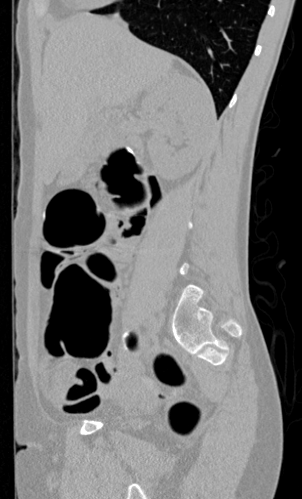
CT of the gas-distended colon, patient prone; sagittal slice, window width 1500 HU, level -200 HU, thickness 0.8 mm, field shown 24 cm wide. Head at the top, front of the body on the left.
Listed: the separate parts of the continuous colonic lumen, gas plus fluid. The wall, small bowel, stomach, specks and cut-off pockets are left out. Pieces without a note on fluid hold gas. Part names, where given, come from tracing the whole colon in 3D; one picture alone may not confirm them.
In pixels: boxes by their left, top, right and bottom edges, outlines as x,y pairs in turn, points as (x, y).
The plane lies 4 cm right of the midline. Colon lumen: 6 pieces.
| Part | Place | Width | Content |
| --- | --- | --- | --- |
| transverse colon | (l=43, t=190, r=104, b=247) | 4.0 cm | gas |
| cecum | (l=45, t=264, r=110, b=357) | 4.6 cm | gas |
| cecum | (l=87, t=253, r=115, b=280) | 1.6 cm | gas |
| transverse colon near the hepatic flexure | (l=101, t=149, r=143, b=204) | 2.3 cm | gas-filled; some tagged residue lies along the wall |
| sigmoid colon | (l=154, t=355, r=183, b=384) | 1.8 cm | gas |
| rectum | (l=169, t=403, r=198, b=433) | 2.2 cm | gas |